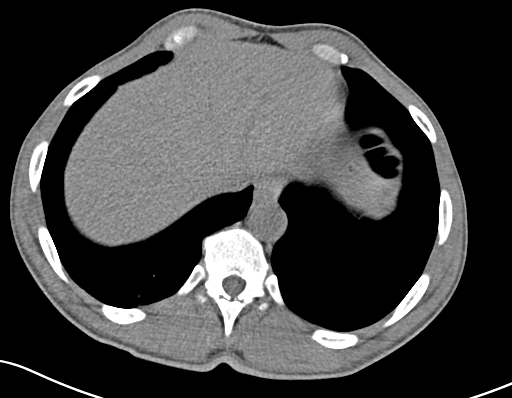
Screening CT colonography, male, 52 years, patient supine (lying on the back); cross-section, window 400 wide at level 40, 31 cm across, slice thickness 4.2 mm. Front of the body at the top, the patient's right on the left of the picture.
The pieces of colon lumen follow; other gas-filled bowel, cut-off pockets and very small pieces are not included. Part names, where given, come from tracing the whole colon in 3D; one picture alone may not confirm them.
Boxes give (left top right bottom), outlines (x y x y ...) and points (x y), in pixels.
Height: about 19 cm above the iliac crests. Colon lumen: one piece.
1. Splenic flexure, on the patient's left: (376 159 393 171); 0.6 cm wide; gas only.
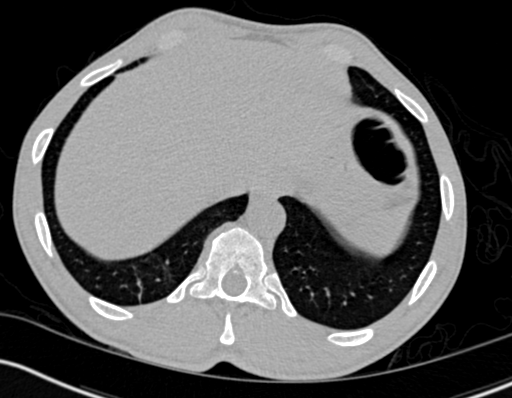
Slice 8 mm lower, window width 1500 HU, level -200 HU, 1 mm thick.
One piece of colon lumen.
1. Splenic flexure, on the patient's left: outline (367 119 380 123 372 126 373 130 383 128 387 130 390 137 384 141 387 144 391 143 403 156 404 168 394 177 400 179 396 183 387 183 375 178 362 164 355 150 353 143 355 128); 2.1 cm wide; filled with gas.
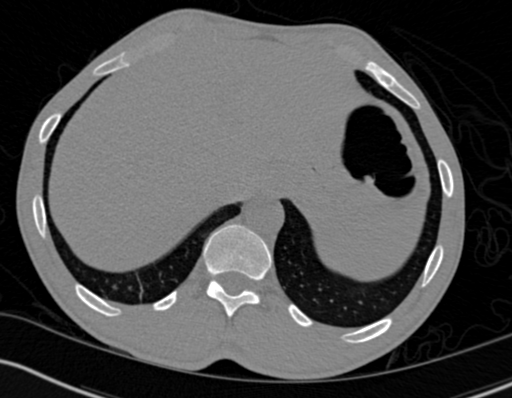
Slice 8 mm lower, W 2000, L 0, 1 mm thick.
Colon lumen: one piece.
1. Splenic flexure, on the patient's left: (343 106 414 196); 3.4 cm wide; no fluid.